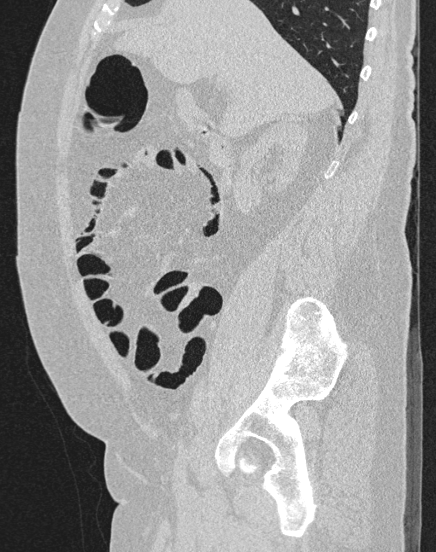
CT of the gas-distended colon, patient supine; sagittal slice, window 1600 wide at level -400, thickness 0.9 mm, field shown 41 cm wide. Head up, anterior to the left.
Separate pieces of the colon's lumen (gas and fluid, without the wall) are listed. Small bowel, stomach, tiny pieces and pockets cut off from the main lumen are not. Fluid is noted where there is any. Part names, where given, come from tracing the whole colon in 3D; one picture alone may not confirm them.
Positions are pixels; a box gives two corners and an outline is an SVG path.
The plane lies 7 cm right of the midline. 4 separate pieces of colon lumen.
| Part | Place | Width |
| --- | --- | --- |
| transverse colon | x1=84 y1=113 x2=93 y2=129 | 0.6 cm |
| hepatic flexure | x1=86 y1=55 x2=147 y2=131 | 5.0 cm |
| cecum | outline M184 287H186L187 290L180 299L175 309L167 310L162 303L163 296L175 289Z | 1.5 cm |
| cecum | outline M204 287L213 288L219 294L221 297L220 308L217 312L211 315L204 313L195 326L185 332L179 326L181 322L179 314L199 296L200 291Z | 2.2 cm |